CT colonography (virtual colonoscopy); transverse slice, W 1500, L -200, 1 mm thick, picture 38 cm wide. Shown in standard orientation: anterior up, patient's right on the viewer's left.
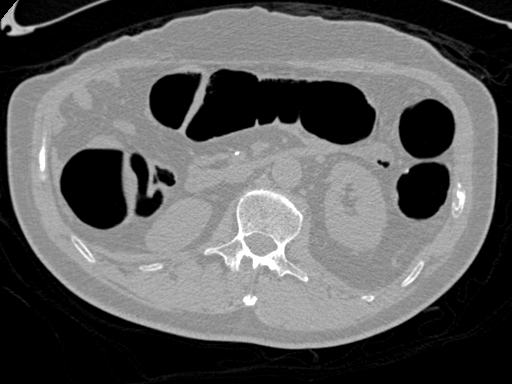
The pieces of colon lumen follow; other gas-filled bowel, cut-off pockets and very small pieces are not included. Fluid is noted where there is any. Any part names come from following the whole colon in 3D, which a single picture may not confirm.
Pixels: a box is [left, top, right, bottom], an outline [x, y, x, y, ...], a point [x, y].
Patient prone (face down): fluid settles along the front wall.
Level: about 8 cm above the top of the iliac crests. Colon lumen: 6 pieces.
1. Cecum-ascending junction, on the patient's right: [61, 135, 125, 228]; 4.4 cm wide; fluid fills about 10%, not tagged, about 20 HU, up to 12 mm deep, fluid at [87, 135, 119, 150].
2. Cecum, on the patient's right: outline [134, 154, 140, 156, 143, 159, 147, 169, 145, 197, 151, 199, 157, 191, 160, 192, 161, 195, 160, 203, 148, 215, 142, 215, 136, 212, 137, 202, 140, 198, 140, 194, 139, 180, 131, 165, 131, 158]; 1.3 cm wide.
3. Transverse colon, on the patient's right: [150, 74, 199, 128]; 3.0 cm wide.
4. Transverse colon, across the midline: outline [220, 70, 249, 73, 258, 82, 279, 79, 351, 85, 373, 109, 372, 127, 362, 138, 338, 143, 307, 130, 299, 115, 293, 122, 281, 121, 276, 115, 270, 122, 260, 124, 257, 117, 251, 126, 204, 140, 193, 139, 187, 135, 187, 128, 204, 104, 211, 76]; 4.3 cm wide.
5. Descending colon, on the patient's left: [397, 163, 448, 218]; 3.4 cm wide.
6. Transverse colon, on the patient's left: [399, 100, 453, 157]; 3.8 cm wide.